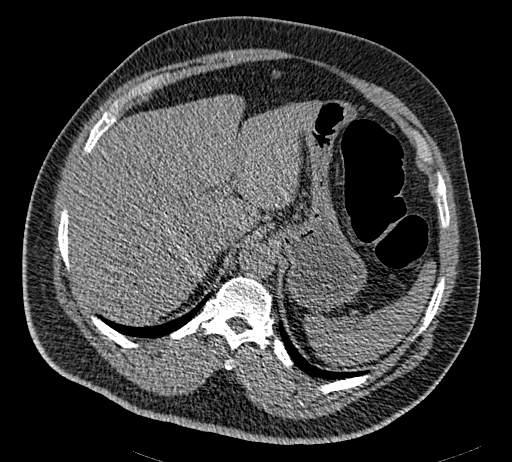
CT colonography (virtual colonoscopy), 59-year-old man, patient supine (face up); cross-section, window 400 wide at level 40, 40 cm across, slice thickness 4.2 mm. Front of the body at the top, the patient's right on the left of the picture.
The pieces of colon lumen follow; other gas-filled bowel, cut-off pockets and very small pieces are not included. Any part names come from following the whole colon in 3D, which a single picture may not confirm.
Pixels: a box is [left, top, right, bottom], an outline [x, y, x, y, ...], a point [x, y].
Height: about 16 cm above the iliac crests. 2 separate pieces of colon lumen.
1. Left colic (splenic) flexure running into the transverse colon, on the patient's left: [342, 121, 404, 241]; 4.3 cm wide; filled with gas.
2. Left colic (splenic) flexure, on the patient's left: [377, 216, 426, 266]; 2.7 cm wide; no fluid.